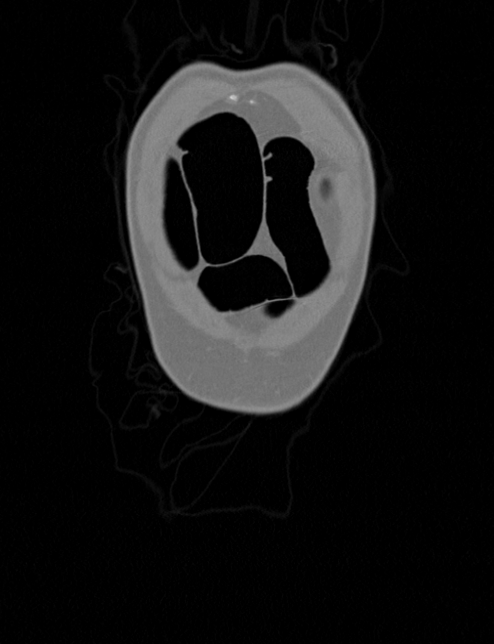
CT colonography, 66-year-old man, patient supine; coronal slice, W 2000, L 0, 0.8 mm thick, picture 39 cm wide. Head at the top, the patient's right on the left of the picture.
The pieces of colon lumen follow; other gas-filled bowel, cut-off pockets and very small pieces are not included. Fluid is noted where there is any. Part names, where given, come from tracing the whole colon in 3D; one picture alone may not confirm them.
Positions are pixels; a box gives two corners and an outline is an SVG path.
2 separate pieces of colon lumen.
1. Colon, on the patient's right: outline M171 160L178 166L190 204L197 250V261L190 268L178 259L169 241L165 225L167 171Z; 2.1 cm wide.
2. Colon, near the midline: x1=178 y1=113 x2=262 y2=263; 6.0 cm wide.